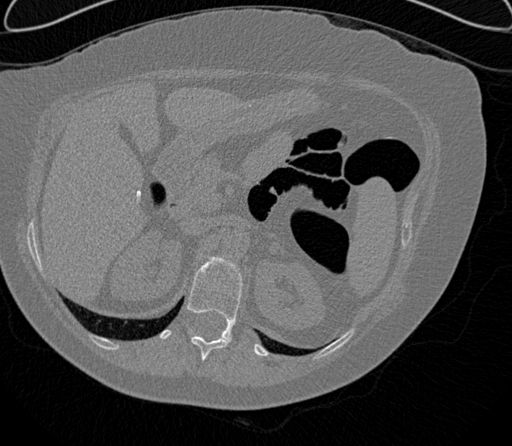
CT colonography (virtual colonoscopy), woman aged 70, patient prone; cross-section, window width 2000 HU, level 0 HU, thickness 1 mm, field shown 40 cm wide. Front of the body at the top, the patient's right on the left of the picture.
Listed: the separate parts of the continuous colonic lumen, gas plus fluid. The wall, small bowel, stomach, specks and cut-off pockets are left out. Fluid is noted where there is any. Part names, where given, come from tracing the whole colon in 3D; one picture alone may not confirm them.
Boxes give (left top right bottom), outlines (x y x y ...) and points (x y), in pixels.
Level: about 11 cm above the iliac crests. 3 separate pieces of colon lumen.
Colon, on the patient's right, at (152 184 164 202): 0.9 cm wide. Colon, on the patient's left, at (291 211 348 272): 3.3 cm wide. Colon, on the patient's left, at (345 140 418 190): 3.1 cm wide.